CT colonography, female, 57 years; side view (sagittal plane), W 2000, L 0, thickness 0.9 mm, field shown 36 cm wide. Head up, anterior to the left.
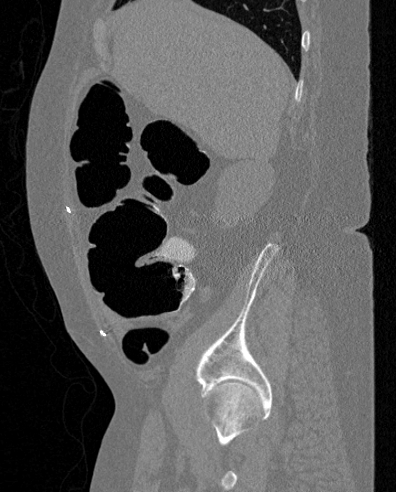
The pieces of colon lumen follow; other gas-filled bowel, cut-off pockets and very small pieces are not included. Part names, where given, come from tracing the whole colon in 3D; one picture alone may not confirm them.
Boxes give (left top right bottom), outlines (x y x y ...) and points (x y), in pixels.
Position: supine (face up), as the fluid layers on the posterior side.
The plane lies 11 cm right of the midline. Colon lumen: 4 pieces.
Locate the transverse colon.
(70 81 131 206), 4.3 cm wide, gas-filled, no fluid; transverse colon running into the hepatic flexure, outline (158 120 169 121 181 130 208 159 208 167 192 183 182 183 177 180 176 174 156 169 148 157 148 151 142 147 141 136 144 129), 3.9 cm wide, gas-filled, no fluid.
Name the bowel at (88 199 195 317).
Stretch from the ascending colon to the cecum, 4.8 cm wide, under 5% fluid, tagged bright, near 400 HU, up to 15 mm deep, fluid at (179 278 195 302).
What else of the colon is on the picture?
Ascending colon near the hepatic flexure, outline (153 175 160 178 169 185 171 189 169 199 159 199 143 187 144 180 146 178 152 177), 1.6 cm wide, gas only.